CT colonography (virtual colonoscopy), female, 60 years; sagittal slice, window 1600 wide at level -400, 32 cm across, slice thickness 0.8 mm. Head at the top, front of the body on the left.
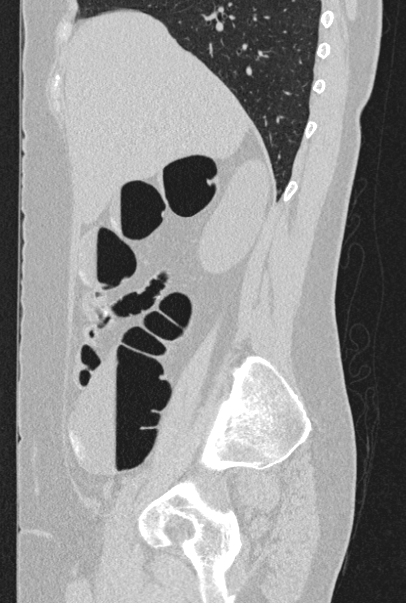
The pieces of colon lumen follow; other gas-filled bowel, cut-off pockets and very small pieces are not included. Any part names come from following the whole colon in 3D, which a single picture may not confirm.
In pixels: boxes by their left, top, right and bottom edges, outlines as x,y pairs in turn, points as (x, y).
The fluid lies against the front wall of the bowel, so the patient is prone (face down).
The plane lies 6 cm right of the midline. The open lumen of the colon shows in 7 places.
Transverse colon at (l=77, t=228, r=135, b=286): 3.6 cm wide, fluid fills about 40%, not tagged, about 40 HU, up to 18 mm deep, fluid at (l=77, t=228, r=99, b=285). Ascending colon near the cecum at (l=90, t=345, r=170, b=469): 5.0 cm wide, fluid fills about 35%, not tagged, about 40 HU, up to 23 mm deep, fluid at (l=90, t=347, r=118, b=469). Transverse colon at (l=109, t=181, r=164, b=239): 3.8 cm wide, 15% of it is fluid, untagged (50 HU), up to 11 mm deep, fluid at (l=109, t=196, r=122, b=230). Ascending colon at outline (135,327,138,327,143,330,158,341,164,347,163,352,159,354,150,353,133,347,122,341,124,335,129,330): 1.6 cm wide, no fluid. Ascending colon at outline (153,311,162,315,176,327,181,329,181,333,175,338,167,339,157,335,148,329,144,323,145,318,148,314): 1.5 cm wide, filled with gas. Ascending colon at outline (174,293,184,295,190,303,190,313,187,323,184,327,179,325,173,318,160,309,159,306,161,301): 2.0 cm wide, no fluid. Right colic (hepatic) flexure at (l=163, t=156, r=216, b=216): 3.3 cm wide, no fluid.